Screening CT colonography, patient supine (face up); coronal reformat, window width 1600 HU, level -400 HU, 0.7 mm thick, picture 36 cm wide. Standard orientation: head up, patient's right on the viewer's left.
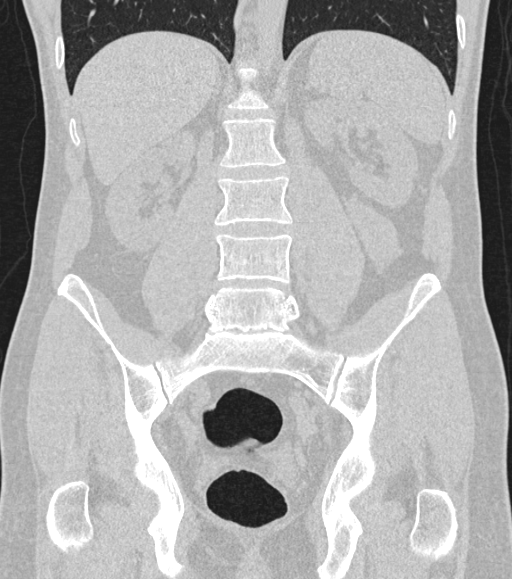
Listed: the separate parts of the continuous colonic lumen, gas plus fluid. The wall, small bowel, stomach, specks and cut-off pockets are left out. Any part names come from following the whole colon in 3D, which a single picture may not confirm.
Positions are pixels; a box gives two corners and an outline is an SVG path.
2 separate pieces of colon lumen.
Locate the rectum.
Near the midline, x1=207 y1=471 x2=286 y2=527, 3.6 cm wide, gas-filled, no fluid.
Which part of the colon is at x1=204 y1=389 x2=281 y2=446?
Sigmoid colon near the rectum, 3.4 cm wide, gas-filled, no fluid.